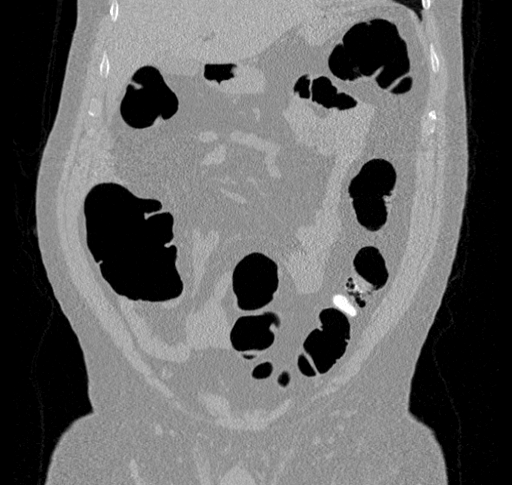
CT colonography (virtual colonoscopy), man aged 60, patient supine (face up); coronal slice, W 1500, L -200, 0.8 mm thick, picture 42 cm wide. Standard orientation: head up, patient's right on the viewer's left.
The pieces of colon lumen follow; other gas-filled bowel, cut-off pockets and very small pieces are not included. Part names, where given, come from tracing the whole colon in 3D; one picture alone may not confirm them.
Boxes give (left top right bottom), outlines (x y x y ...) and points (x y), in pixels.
12 separate pieces of colon lumen.
| Part | Side | Place | Width | Content |
| --- | --- | --- | --- | --- |
| cecum | on the patient's right | (85 183 181 301) | 5.4 cm | filled with gas |
| hepatic flexure | on the patient's right | (121 66 177 127) | 3.0 cm | no fluid |
| sigmoid colon | near the midline | (231 313 276 349) | 2.6 cm | gas only |
| sigmoid colon | near the midline | (233 253 277 309) | 3.6 cm | gas-filled, no fluid |
| sigmoid colon | near the midline | (253 363 270 378) | 1.1 cm | no fluid |
| sigmoid colon | on the patient's left | (298 356 314 375) | 0.8 cm | gas only |
| sigmoid colon | on the patient's left | outline (328 308 336 309 346 318 348 339 344 339 346 343 341 355 326 371 320 372 304 343 314 330 321 332 323 330 320 314) | 2.6 cm | filled with gas |
| left colic (splenic) flexure | on the patient's left | (329 20 408 87) | 3.8 cm | gas-filled, no fluid |
| sigmoid colon | on the patient's left | outline (335 296 343 296 354 307 355 311 343 311 333 302 333 298) | 0.9 cm | fluid-filled, almost no gas, contrast-tagged, about 610 HU |
| descending colon | on the patient's left | (349 159 395 229) | 2.9 cm | gas-filled, no fluid |
| sigmoid colon | on the patient's left | outline (366 247 373 247 377 250 377 253 383 260 387 273 384 283 377 288 376 284 368 281 358 272 354 263 355 257 359 251) | 2.2 cm | filled with gas |
| descending colon near the left colic (splenic) flexure | on the patient's left | (392 78 410 93) | 0.8 cm | no fluid |